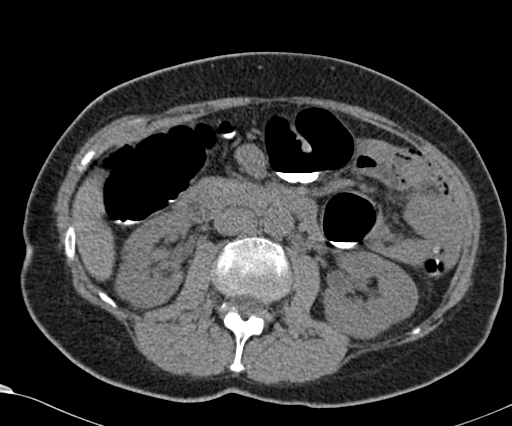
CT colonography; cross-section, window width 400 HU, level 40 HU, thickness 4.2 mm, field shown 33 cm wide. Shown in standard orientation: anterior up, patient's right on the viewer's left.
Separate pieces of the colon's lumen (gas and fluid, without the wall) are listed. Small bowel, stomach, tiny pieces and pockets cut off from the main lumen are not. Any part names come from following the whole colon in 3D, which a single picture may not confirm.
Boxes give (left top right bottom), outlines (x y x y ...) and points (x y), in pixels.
Patient supine: fluid settles along the back wall.
The slice lies about 7 cm above the iliac crests. The open lumen of the colon shows in 3 places.
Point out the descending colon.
On the patient's left, (324 194 373 247), 2.8 cm wide, 10% of it is fluid, contrast-tagged, about 800 HU, up to 5 mm deep, fluid at (331 240 355 247).
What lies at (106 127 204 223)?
Right colic (hepatic) flexure, 3.9 cm wide, a little fluid, tagged bright, near 230 HU, up to 4 mm deep, fluid at (114 218 138 223).
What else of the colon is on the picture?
Transverse colon, on the patient's left, outline (307 110 330 114 349 135 352 149 344 163 336 167 321 166 313 180 290 181 276 173 269 150 268 131 274 123 282 124 292 134 291 141 298 142 298 151 314 159 314 148 298 127 299 116), 2.5 cm wide, 10% of it is fluid, tagged (900 HU), up to 8 mm deep, fluid at (276 170 318 182).